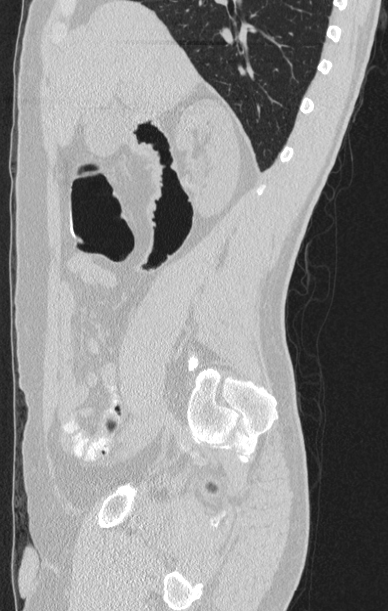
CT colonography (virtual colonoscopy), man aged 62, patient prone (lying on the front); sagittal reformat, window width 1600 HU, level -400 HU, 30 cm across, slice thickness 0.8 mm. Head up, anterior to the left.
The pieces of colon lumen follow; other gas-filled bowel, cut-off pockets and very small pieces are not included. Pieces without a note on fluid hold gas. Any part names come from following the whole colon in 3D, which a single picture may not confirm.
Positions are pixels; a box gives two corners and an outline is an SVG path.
The plane lies 5 cm right of the midline. The open lumen of the colon shows in one place.
1. Colonic loop: x1=69 y1=174 x2=133 y2=260; 3.8 cm wide; a little fluid, tagged bright, near 350 HU, fluid at x1=69 y1=217 x2=78 y2=238.